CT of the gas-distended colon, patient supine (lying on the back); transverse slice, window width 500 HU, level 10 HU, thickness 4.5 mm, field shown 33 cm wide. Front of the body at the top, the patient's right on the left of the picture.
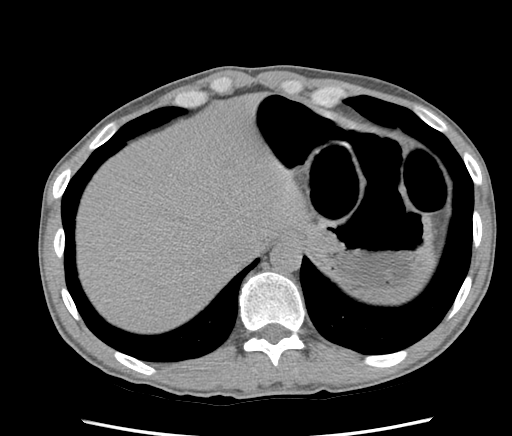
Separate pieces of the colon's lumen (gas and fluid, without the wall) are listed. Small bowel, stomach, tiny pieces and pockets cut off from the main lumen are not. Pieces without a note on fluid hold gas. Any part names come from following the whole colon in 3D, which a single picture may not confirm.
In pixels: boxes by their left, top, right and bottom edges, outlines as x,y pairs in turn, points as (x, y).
The slice lies about 20 cm above the top of the iliac crests. Colon lumen: 2 pieces.
1. Transverse colon, on the patient's left: (l=311, t=148, r=356, b=216); 2.9 cm wide.
2. Left colic (splenic) flexure, on the patient's left: (l=405, t=153, r=444, b=209); 2.2 cm wide.